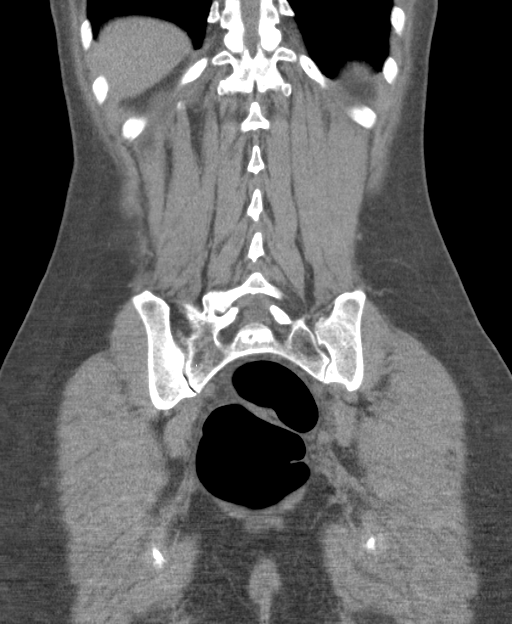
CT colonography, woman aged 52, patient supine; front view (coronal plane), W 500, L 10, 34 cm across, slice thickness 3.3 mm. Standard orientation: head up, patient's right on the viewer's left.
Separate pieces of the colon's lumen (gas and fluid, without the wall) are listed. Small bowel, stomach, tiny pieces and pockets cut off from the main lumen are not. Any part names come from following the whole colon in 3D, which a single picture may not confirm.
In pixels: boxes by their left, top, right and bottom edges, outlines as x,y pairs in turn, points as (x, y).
Colon lumen: 2 pieces.
1. Rectum, across the midline: (l=198, t=406, r=306, b=505); 5.5 cm wide; gas-filled, no fluid.
2. Sigmoid colon near the rectum, near the midline: outline (257,362,283,367,307,390,316,411,315,421,307,430,298,430,289,425,271,404,255,402,239,391,236,375,243,367); 2.7 cm wide; gas only.